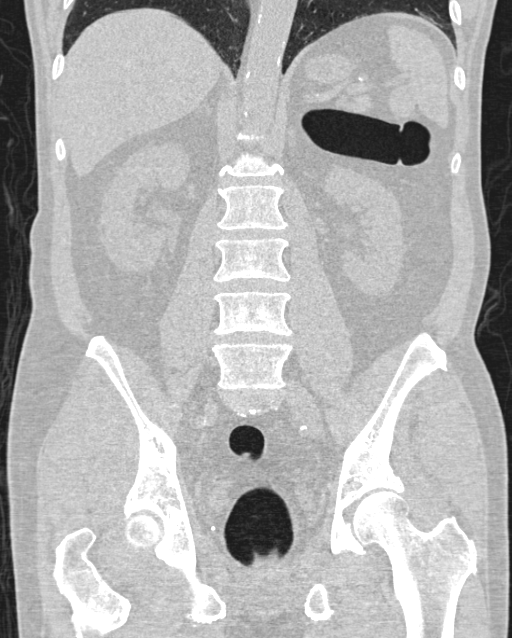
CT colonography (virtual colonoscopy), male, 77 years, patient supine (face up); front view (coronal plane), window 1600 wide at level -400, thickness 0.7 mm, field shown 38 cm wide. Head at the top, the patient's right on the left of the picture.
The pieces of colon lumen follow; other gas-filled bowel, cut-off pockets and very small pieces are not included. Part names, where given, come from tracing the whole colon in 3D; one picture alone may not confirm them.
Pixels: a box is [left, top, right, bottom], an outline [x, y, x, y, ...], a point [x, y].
3 separate pieces of colon lumen.
1. Rectum, near the midline: [225, 489, 292, 563]; 4.2 cm wide; gas-filled, no fluid.
2. Loop of colon, near the midline: [230, 426, 263, 458]; 1.9 cm wide; gas only.
3. Loop of colon, on the patient's left: [302, 110, 429, 164]; 3.1 cm wide; gas only.